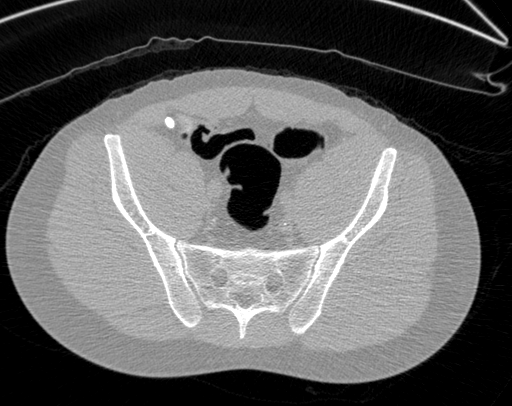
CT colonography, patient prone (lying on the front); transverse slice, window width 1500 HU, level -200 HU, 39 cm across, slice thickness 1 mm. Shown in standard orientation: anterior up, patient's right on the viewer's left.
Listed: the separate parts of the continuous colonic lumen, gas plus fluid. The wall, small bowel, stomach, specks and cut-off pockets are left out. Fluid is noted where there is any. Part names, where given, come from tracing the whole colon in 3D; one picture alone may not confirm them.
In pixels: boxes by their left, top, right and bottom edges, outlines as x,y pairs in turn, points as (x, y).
Level: about 7 cm below the top of the iliac crests. 2 separate pieces of colon lumen.
Sigmoid colon near the rectum, near the midline, at (l=220, t=144, r=280, b=229): 3.2 cm wide. Sigmoid colon near the descending colon, on the patient's left, at (l=274, t=129, r=322, b=157): 2.1 cm wide.